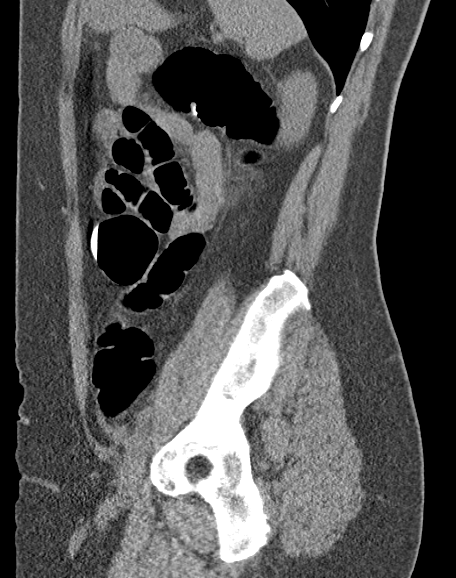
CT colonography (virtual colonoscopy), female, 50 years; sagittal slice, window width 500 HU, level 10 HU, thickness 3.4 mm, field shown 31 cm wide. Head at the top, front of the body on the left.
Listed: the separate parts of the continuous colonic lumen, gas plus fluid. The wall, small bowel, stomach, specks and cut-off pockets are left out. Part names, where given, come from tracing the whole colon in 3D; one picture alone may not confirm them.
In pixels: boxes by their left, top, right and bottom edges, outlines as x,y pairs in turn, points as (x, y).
Position: prone (face down), as the fluid layers on the front side.
The plane lies 7 cm left of the midline. The open lumen of the colon shows in 3 places.
Transverse colon at (l=92, t=216, r=156, b=284): 3.9 cm wide, 5% of it is fluid, tagged bright, near 790 HU, up to 6 mm deep, fluid at (l=92, t=226, r=99, b=258). Sigmoid colon at (l=94, t=327, r=153, b=412): 3.1 cm wide, filled with gas. Descending colon running into the left colic (splenic) flexure at outline (191,48,228,56,240,63,270,102,266,108,272,109,275,125,268,139,228,134,227,123,211,125,202,120,195,100,191,99,184,109,164,96,156,82,156,72,175,53): 4.0 cm wide, gas-filled, no fluid.